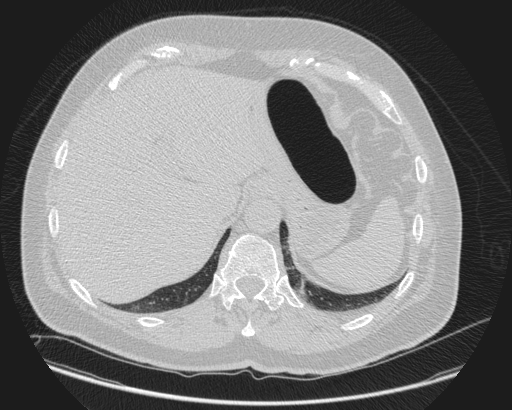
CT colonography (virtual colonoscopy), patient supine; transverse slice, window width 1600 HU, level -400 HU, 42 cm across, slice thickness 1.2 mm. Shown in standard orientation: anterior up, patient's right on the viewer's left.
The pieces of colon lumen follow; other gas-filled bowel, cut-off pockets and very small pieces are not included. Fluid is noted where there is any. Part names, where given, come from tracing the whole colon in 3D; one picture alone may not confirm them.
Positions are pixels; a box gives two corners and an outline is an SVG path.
The slice lies about 14 cm above the top of the iliac crests. Colon lumen: one piece.
Splenic flexure running into the transverse colon, on the patient's left, at outline M282 80L304 86L347 156L355 184L350 196L341 202L326 201L307 185L276 135L267 99L272 86Z: 4.2 cm wide.